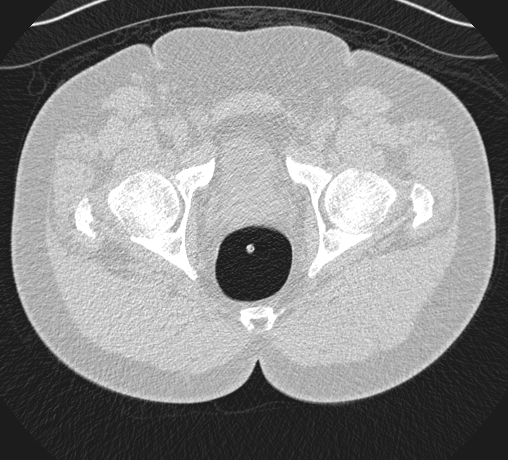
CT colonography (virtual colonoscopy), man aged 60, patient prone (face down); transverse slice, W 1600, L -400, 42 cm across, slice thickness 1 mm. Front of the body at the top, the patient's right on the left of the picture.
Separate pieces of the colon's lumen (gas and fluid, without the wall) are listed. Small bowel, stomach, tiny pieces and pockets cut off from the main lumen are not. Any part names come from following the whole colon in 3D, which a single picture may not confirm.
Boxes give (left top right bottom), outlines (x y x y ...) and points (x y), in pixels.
Height: about 14 cm below the iliac crests. Colon lumen: one piece.
1. Rectum, near the midline: (216 227 291 300); 5.8 cm wide; filled with gas.
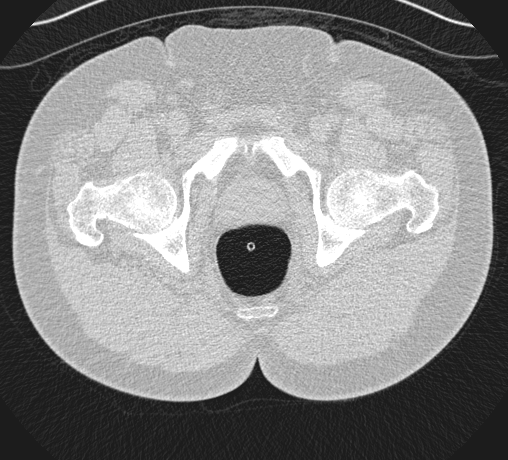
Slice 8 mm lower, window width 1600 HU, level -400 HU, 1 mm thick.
Colon lumen: one piece.
1. Rectum, near the midline: (217 225 290 295); 5.5 cm wide; gas only.
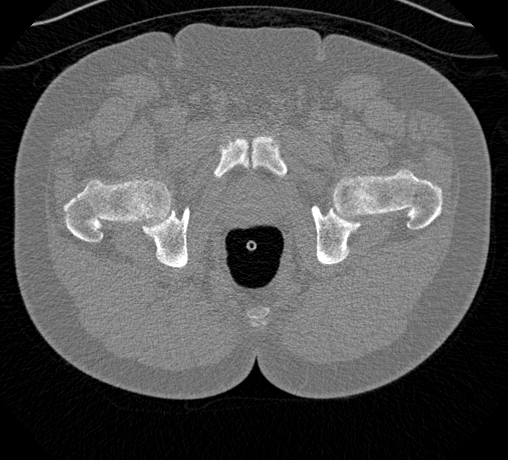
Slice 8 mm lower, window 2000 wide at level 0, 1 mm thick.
Colon lumen: one piece.
1. Rectum, near the midline: (226 226 283 287); 4.2 cm wide; gas, with bright residue at its wall.